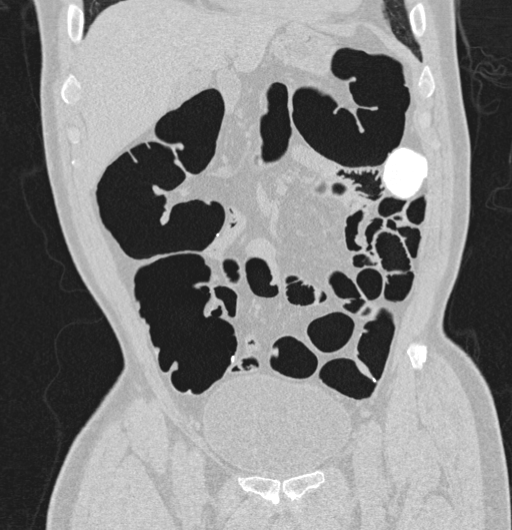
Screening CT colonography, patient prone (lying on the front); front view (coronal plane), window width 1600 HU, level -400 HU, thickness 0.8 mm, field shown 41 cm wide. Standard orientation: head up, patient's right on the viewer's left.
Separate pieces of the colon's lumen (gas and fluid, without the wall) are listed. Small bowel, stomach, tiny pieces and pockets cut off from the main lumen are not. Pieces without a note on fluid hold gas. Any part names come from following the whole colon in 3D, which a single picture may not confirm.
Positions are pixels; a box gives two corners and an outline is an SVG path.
Colon lumen: 10 pieces.
1. Transverse colon, on the patient's right: outline M151 142L169 149L172 162L184 174L172 189L151 185L153 194L165 199L159 218L161 226L169 221L173 207L181 203L197 200L210 206L215 202L223 210L222 225L202 250L133 258L102 221L97 190L105 171L126 152L136 164L138 160L131 149L141 144L150 149Z; 4.6 cm wide.
2. Cecum, on the patient's right: outline M188 254L199 256L209 268L208 279L196 285L199 289L208 288L202 314L206 318L220 306L218 316L231 325L236 341L233 359L222 375L200 392L175 387L171 375L178 369L176 360L167 371L161 368L160 348L152 341L150 324L141 315V304L135 294V276L143 265Z; 4.8 cm wide; a trace of fluid.
3. Transverse colon, on the patient's right: outline M210 89L219 93L223 114L213 155L203 169L192 173L183 165L176 151H182L185 146L180 141L171 143L159 138L155 129L167 113Z; 3.8 cm wide.
4. Transverse colon, near the midline: x1=261 y1=83 x2=290 y2=161; 2.4 cm wide.
5. Sigmoid colon, near the midline: x1=271 y1=336 x2=316 y2=377; 2.7 cm wide.
6. Left colic (splenic) flexure running into the transverse colon, on the patient's left: outline M345 48L386 56L401 66L409 102L403 114L400 140L380 164L347 166L324 156L306 141L293 120V96L299 89H311L336 104L334 115L341 108L348 111L358 132L365 131L358 109L379 108L354 100L350 91V83L357 80L354 75L344 79L334 74V55Z; 3.7 cm wide.
7. Sigmoid colon, on the patient's left: x1=308 y1=312 x2=353 y2=351; 2.8 cm wide.
8. Sigmoid colon, on the patient's left: outline M340 358L353 361L359 372L375 384L368 396L360 398L349 396L328 385L320 377V371L327 362Z; 2.5 cm wide.
9. Sigmoid colon near the descending colon, on the patient's left: outline M382 310L390 315L393 332L380 376L377 379L358 356L360 353L358 344L362 334L369 331L364 326L368 322L376 320Z; 2.4 cm wide.
10. Descending colon, on the patient's left: x1=383 y1=149 x2=427 y2=197; 3.2 cm wide; filled with fluid, contrast-tagged, about 500 HU.